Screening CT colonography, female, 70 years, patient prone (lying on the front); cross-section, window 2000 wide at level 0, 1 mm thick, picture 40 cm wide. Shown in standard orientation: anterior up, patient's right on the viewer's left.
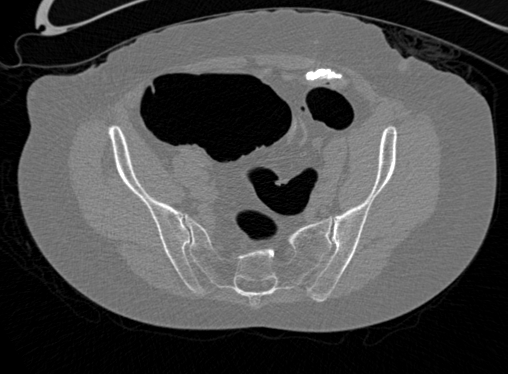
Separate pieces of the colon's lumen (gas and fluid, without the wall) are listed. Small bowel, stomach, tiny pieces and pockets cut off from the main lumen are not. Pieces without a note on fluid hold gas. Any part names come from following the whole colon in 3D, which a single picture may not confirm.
Positions are pixels; a box gives two corners and an outline is an SVG path.
The slice lies about 6 cm below the iliac crests. The open lumen of the colon shows in 4 places.
Cecum, on the patient's right, at x1=141 y1=74 x2=290 y2=161: 6.4 cm wide. Sigmoid colon, near the midline, at x1=237 y1=211 x2=275 y2=238: 1.8 cm wide. Sigmoid colon, near the midline, at outline M256 169L270 170L277 177L273 183L279 187L287 184L307 169L313 170L316 179L301 211L294 214H283L268 206L258 196L249 176Z: 2.4 cm wide. Sigmoid colon, on the patient's left, at x1=306 y1=88 x2=353 y2=129: 2.5 cm wide.